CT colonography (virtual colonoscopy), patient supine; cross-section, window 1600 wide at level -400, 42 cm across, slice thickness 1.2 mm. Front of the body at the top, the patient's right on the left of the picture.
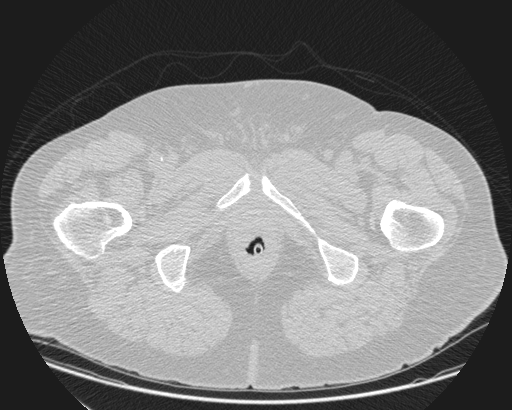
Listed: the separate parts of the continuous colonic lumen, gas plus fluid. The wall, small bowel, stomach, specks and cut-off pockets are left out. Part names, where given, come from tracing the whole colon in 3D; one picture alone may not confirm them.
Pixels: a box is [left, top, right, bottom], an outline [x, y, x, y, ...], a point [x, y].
Height: about 22 cm below the top of the iliac crests. Colon lumen: one piece.
Rectum, near the midline, at [247, 238, 262, 253]: 0.4 cm wide, filled with gas.